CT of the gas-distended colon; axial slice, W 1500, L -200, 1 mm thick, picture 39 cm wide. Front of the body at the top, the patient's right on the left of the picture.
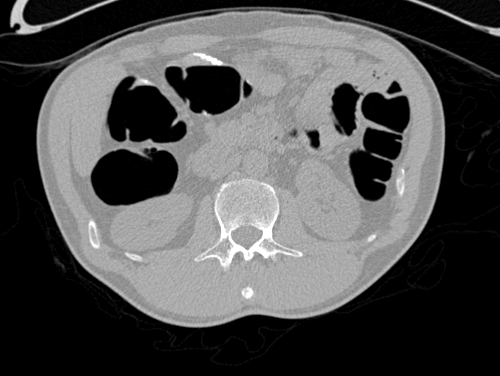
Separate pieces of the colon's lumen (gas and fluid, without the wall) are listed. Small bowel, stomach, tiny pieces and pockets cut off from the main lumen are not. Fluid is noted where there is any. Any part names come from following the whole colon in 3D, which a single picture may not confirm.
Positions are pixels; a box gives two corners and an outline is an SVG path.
The fluid lies against the front wall of the bowel, so the patient is prone (face down).
Height: about 8 cm above the iliac crests. Colon lumen: 5 pieces.
1. Ascending colon near the right colic (hepatic) flexure, on the patient's right: x1=91 y1=148 x2=177 y2=204; 4.1 cm wide.
2. Transverse colon near the right colic (hepatic) flexure, on the patient's right: x1=108 y1=77 x2=185 y2=141; 3.7 cm wide.
3. Transverse colon, on the patient's right: x1=166 y1=52 x2=239 y2=113; 4.0 cm wide; fluid fills about 15%, about 160 HU, up to 13 mm deep, fluid at x1=169 y1=52 x2=226 y2=68.
4. Descending colon, on the patient's left: outline M368 128L401 137L394 139L400 143L399 151L394 158L372 151L369 153L391 164L389 177L386 180L377 177L372 179L384 185L382 195L376 199L365 198L359 192L350 166L352 153L367 150L364 146V136Z; 2.1 cm wide.
5. Descending colon, on the patient's left: x1=362 y1=93 x2=408 y2=132; 2.3 cm wide.